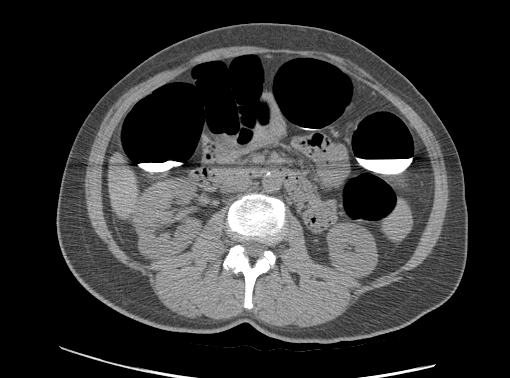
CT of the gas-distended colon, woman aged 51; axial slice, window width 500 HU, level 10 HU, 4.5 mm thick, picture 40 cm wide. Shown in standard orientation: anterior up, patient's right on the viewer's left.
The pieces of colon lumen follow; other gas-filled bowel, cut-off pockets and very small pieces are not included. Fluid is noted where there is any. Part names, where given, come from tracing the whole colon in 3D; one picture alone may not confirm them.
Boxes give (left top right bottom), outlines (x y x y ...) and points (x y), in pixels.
The fluid lies against the back wall of the bowel, so the patient is supine (lying on the back).
The slice lies about 7 cm above the iliac crests. Colon lumen: 4 pieces.
Colon, on the patient's right, at (123 84 203 171): 5.1 cm wide, fluid fills about 5%, tagged (1590 HU), up to 12 mm deep, fluid at (139 156 182 171). Colon, on the patient's left, at (274 59 343 127): 5.0 cm wide. Colon, on the patient's left, at (344 174 394 219): 2.7 cm wide. Colon, on the patient's left, at (353 113 412 173): 4.4 cm wide, fluid fills about 25%, tagged (1230 HU), up to 14 mm deep, fluid at (357 156 410 173).